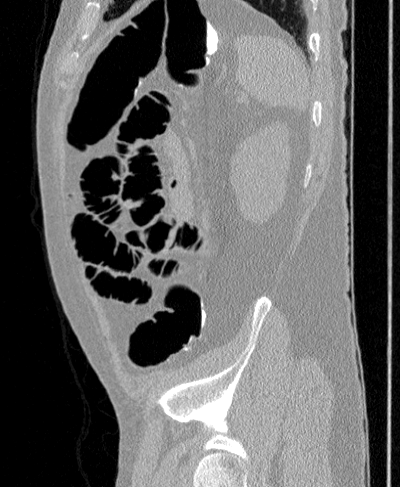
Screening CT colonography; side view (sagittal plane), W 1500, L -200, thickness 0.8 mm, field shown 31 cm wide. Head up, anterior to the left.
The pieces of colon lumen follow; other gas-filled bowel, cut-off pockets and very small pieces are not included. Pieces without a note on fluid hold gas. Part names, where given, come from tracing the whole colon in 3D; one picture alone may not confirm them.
Boxes give (left top right bottom), outlines (x y x y ...) and points (x y), in pixels.
Position: supine (face up), as the fluid layers on the posterior side.
The plane lies 10 cm left of the midline. 3 separate pieces of colon lumen.
1. Transverse colon near the splenic flexure: outline (156 0 163 0 164 26 155 66 137 78 132 98 104 136 85 143 82 149 75 146 68 141 68 125 88 74 111 41 125 35 121 31 129 26 139 28 132 18); 3.8 cm wide.
2. Junction of the sigmoid and descending colon: outline (174 287 183 287 198 297 205 313 204 323 199 327 197 336 190 334 187 342 165 359 140 365 129 355 130 338 141 323 149 320 155 323 157 319 154 315 157 312 175 311 165 304 167 295); 3.1 cm wide; under 5% fluid, tagged bright, near 680 HU, up to 5 mm deep, fluid at (200 303 205 324).
3. Descending colon running into the splenic flexure: (166 0 217 84); 3.7 cm wide; fluid fills about 10%, tagged (1050 HU), up to 12 mm deep, fluid at (203 20 217 64).